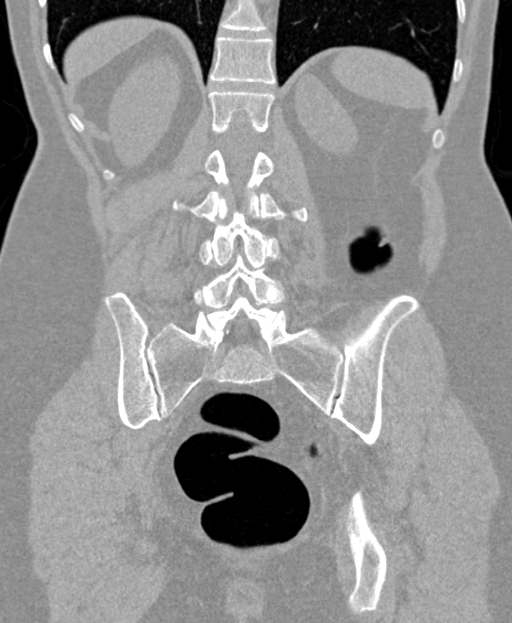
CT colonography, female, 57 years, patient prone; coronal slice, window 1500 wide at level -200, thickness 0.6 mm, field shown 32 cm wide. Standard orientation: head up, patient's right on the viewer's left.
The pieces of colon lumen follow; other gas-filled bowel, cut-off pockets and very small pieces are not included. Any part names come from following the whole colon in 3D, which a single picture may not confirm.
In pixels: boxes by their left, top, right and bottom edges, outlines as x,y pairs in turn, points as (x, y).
3 separate pieces of colon lumen.
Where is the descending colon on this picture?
On the patient's left, (l=351, t=230, r=390, b=270), 1.8 cm wide, gas-filled, no fluid.
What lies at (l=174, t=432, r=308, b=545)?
Rectum near the sigmoid colon, 4.8 cm wide, gas-filled, no fluid.
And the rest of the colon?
Sigmoid colon, near the midline, (l=201, t=393, r=278, b=440), 2.2 cm wide, gas only.